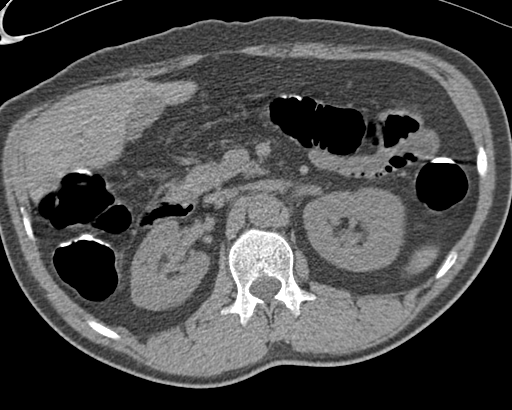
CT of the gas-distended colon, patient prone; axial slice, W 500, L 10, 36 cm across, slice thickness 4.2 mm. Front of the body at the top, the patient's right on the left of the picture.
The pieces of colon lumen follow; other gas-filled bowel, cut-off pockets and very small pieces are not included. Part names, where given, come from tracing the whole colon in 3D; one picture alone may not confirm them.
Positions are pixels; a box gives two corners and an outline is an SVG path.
Level: about 12 cm above the top of the iliac crests. The open lumen of the colon shows in 6 places.
| Part | Side | Place | Width | Content |
| --- | --- | --- | --- | --- |
| transverse colon near the right colic (hepatic) flexure | on the patient's right | x1=43 y1=198 x2=51 y2=214 | 0.6 cm | filled with gas |
| transverse colon near the right colic (hepatic) flexure | on the patient's right | outline M95 178H100L103 181L105 197L111 198L112 201L85 220L56 226L52 220L59 210L61 193L70 187L88 189L94 184Z | 2.3 cm | filled with gas |
| ascending colon near the right colic (hepatic) flexure | on the patient's right | x1=55 y1=241 x2=116 y2=298 | 3.3 cm | gas, with bright residue at its wall |
| right colic (hepatic) flexure | on the patient's right | x1=95 y1=206 x2=129 y2=231 | 1.6 cm | gas only |
| transverse colon | on the patient's left | outline M305 98L314 102V115L319 105L322 110L327 106L357 112L358 124L363 125V129L356 146L346 152L332 151L328 144L321 146L320 138L315 143L313 136L309 137L310 144L306 145L273 117L272 107L276 101L295 99L300 104Z | 2.7 cm | no fluid |
| descending colon | on the patient's left | x1=417 y1=158 x2=466 y2=208 | 3.0 cm | fluid fills about 5%, tagged (860 HU), up to 5 mm deep, fluid at x1=432 y1=158 x2=452 y2=164 |